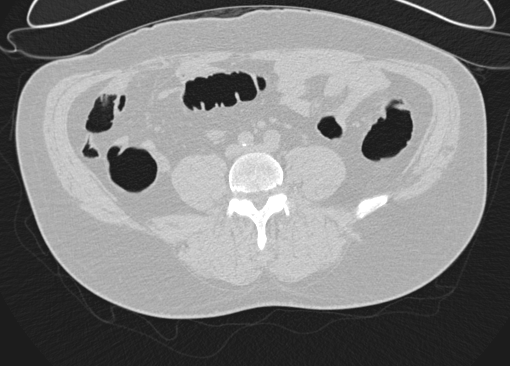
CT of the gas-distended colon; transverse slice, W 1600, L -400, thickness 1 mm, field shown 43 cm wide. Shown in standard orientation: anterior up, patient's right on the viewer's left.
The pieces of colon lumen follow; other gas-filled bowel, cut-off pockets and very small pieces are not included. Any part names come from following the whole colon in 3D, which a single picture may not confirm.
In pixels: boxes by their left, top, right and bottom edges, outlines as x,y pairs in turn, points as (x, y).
Position: prone, as the fluid layers on the front side.
Level: at the iliac crests. Colon lumen: 4 pieces.
Cecum, on the patient's right, at (l=108, t=137, r=156, b=191): 3.5 cm wide, 10% of it is fluid, not tagged, about 40 HU, up to 16 mm deep, fluid at (l=113, t=137, r=127, b=155). Sigmoid colon, on the patient's right, at (l=184, t=72, r=256, b=109): 2.4 cm wide, no fluid. Sigmoid colon, near the midline, at (l=257, t=77, r=264, b=89): 0.6 cm wide, no fluid. Descending colon near the sigmoid colon, on the patient's left, at (l=362, t=106, r=411, b=159): 3.0 cm wide, filled with gas.